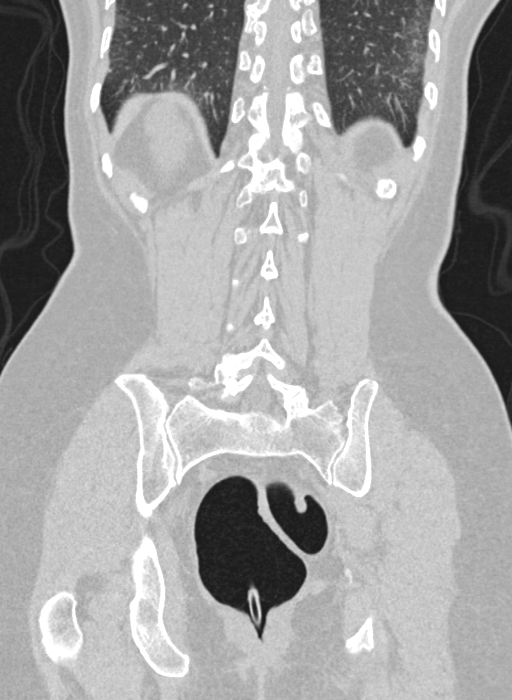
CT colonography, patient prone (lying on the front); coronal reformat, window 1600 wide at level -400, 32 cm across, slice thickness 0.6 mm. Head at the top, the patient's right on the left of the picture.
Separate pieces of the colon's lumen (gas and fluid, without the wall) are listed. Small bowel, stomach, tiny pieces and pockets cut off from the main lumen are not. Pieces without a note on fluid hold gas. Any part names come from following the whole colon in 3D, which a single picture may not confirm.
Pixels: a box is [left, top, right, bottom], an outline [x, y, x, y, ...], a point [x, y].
Colon lumen: 2 pieces.
Rectum near the sigmoid colon, near the midline, at outline [229, 477, 243, 477, 251, 482, 256, 493, 256, 512, 305, 569, 296, 592, 267, 610, 260, 636, 256, 627, 262, 621, 258, 589, 252, 583, 246, 591, 250, 616, 243, 609, 216, 599, 199, 571, 197, 513, 208, 491]: 4.8 cm wide. Upper rectum or lowest sigmoid colon, near the midline, at outline [272, 486, 273, 488, 284, 486, 285, 490, 290, 491, 297, 513, 304, 513, 307, 510, 305, 498, 307, 495, 319, 505, 324, 514, 326, 535, 318, 551, 305, 552, 275, 519, 267, 496, 267, 490]: 2.3 cm wide.